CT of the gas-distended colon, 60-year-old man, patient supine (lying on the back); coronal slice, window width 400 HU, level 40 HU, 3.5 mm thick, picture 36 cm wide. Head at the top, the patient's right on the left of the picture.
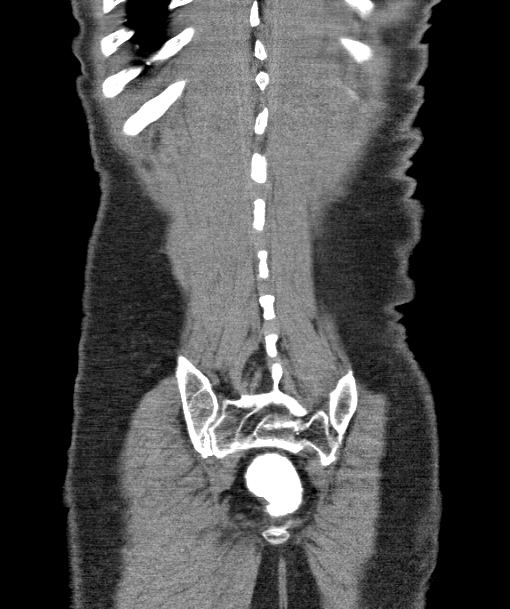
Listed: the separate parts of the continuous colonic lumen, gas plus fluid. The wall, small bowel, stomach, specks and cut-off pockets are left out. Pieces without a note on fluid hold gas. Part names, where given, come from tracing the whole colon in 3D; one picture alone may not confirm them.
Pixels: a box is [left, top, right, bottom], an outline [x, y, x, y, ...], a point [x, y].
One piece of colon lumen.
Rectum near the sigmoid colon, near the midline, at [247, 456, 300, 512]: 2.9 cm wide, fluid-filled, almost no gas, contrast-tagged, about 1080 HU.